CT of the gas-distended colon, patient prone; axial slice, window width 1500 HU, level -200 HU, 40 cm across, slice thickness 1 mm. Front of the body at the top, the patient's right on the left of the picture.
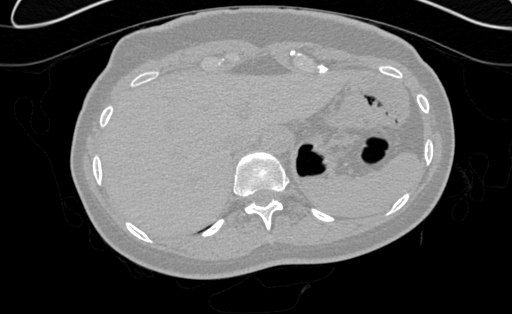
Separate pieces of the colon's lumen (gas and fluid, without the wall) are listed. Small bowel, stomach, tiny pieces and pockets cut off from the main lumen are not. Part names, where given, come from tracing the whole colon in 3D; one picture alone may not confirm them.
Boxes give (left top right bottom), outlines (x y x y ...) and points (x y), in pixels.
The slice lies about 18 cm above the iliac crests. One piece of colon lumen.
1. Left colic (splenic) flexure, on the patient's left: (362 138 387 162); 1.4 cm wide; gas-filled, no fluid.
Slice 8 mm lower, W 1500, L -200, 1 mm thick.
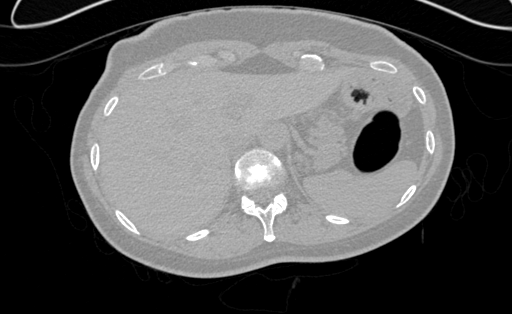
Colon lumen: one piece.
1. Left colic (splenic) flexure, on the patient's left: (353 111 399 171); 3.1 cm wide; gas-filled, no fluid.
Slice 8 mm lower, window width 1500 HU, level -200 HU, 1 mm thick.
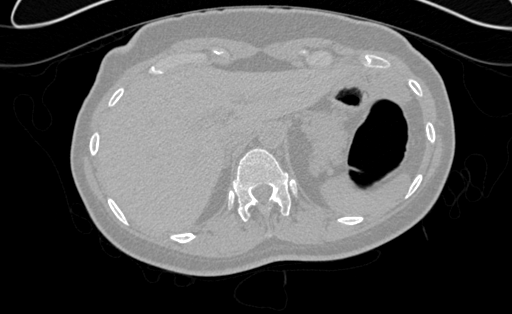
The open lumen of the colon shows in one place.
1. Left colic (splenic) flexure, on the patient's left: (348 100 407 185); 4.1 cm wide; gas-filled, no fluid.